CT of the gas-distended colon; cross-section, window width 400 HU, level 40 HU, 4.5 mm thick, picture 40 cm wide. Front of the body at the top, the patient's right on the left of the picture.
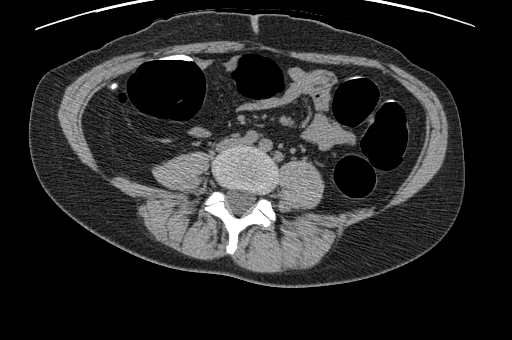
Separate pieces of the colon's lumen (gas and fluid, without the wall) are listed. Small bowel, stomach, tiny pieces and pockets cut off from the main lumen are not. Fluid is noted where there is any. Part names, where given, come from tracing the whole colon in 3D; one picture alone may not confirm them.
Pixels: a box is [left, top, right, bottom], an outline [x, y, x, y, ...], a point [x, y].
Position: prone (lying on the front), as the fluid layers on the anterior side.
Level: at the top of the iliac crests. 5 separate pieces of colon lumen.
| Part | Side | Place | Width | Content |
| --- | --- | --- | --- | --- |
| cecum-ascending junction | on the patient's right | [128, 55, 204, 118] | 3.5 cm | fluid fills about 5%, tagged bright, near 1100 HU, up to 6 mm deep, fluid at [164, 55, 191, 62] |
| transverse colon | near the midline | [233, 56, 278, 97] | 3.0 cm | gas |
| transverse colon | on the patient's left | [333, 79, 377, 125] | 2.9 cm | gas |
| descending colon near the sigmoid colon | on the patient's left | [335, 157, 374, 196] | 2.8 cm | gas |
| transverse colon | on the patient's left | [362, 103, 406, 168] | 3.1 cm | gas |